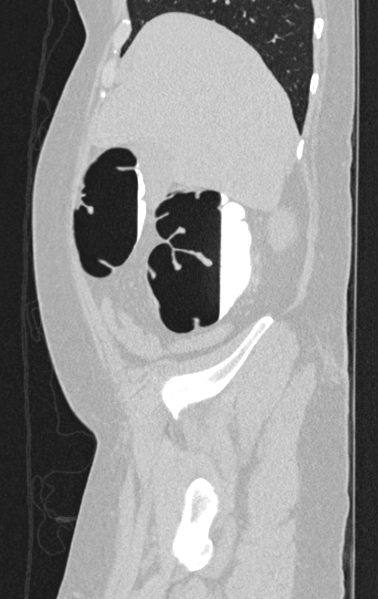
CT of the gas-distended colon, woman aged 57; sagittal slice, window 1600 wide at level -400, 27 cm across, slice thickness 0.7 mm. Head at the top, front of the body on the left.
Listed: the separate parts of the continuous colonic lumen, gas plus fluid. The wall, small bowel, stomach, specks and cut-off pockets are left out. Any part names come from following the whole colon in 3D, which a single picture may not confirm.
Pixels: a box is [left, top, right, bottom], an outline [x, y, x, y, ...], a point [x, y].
Position: supine, as the fluid layers on the posterior side.
The plane lies 10 cm right of the midline. 2 separate pieces of colon lumen.
Transverse colon running into the right colic (hepatic) flexure at [74, 148, 145, 276]: 4.2 cm wide, about 5% fluid, tagged bright, near 870 HU, up to 9 mm deep, fluid at [134, 161, 145, 233]. Ascending colon near the cecum at [148, 190, 251, 332]: 4.1 cm wide, fluid fills about 30%, tagged (790 HU), up to 25 mm deep, fluid at [218, 193, 251, 318].